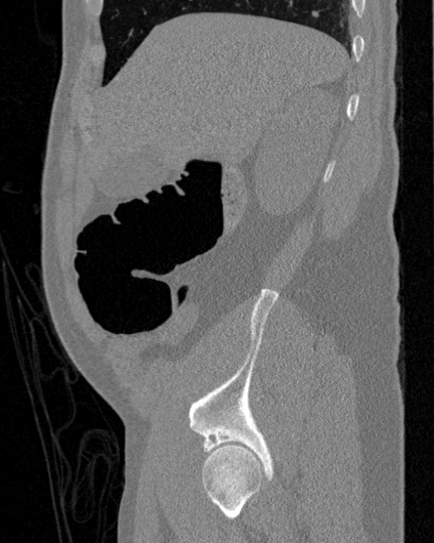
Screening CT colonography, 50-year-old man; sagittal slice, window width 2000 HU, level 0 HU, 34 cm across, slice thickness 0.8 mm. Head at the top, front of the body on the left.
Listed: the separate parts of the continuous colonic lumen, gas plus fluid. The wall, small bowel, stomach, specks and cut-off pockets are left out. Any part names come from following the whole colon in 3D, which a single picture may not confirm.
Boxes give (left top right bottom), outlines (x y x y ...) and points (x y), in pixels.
Position: supine, as the fluid layers on the back side.
The plane lies 8 cm right of the midline. 2 separate pieces of colon lumen.
| Part | Place | Width | Content |
| --- | --- | --- | --- |
| stretch from the ascending colon to the cecum | outline (193 160 236 164 245 189 241 196 244 213 234 232 221 244 215 243 177 262 168 272 130 270 134 278 167 285 170 314 163 322 152 329 131 333 105 329 94 320 79 287 75 259 78 253 87 253 86 249 78 249 79 235 101 215 109 215 114 224 120 224 115 215 120 204 135 199 148 204 147 194 162 194 165 185 172 185 179 196 184 196 176 181 182 179 181 175 189 175 185 169) | 5.4 cm | about 10% fluid, not tagged, about 60 HU, up to 23 mm deep, fluid at (216 161 245 244) |
| cecum | (178 287 186 302) | 0.5 cm | gas only |